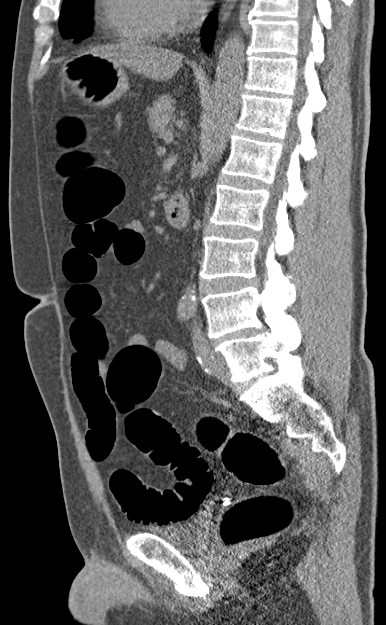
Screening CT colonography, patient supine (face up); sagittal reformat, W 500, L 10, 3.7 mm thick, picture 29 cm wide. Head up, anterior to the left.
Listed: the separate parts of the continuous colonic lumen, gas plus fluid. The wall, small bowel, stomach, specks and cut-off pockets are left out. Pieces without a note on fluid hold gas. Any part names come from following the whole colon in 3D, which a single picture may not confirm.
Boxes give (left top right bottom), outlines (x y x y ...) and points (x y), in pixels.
The plane lies in the midline. The open lumen of the colon shows in 8 places.
1. Transverse colon: (58 154 85 172); 1.2 cm wide.
2. Transverse colon: (60 121 80 143); 1.4 cm wide.
3. Transverse colon: (64 170 123 222); 3.3 cm wide.
4. Sigmoid colon: (107 346 159 402); 3.5 cm wide.
5. Sigmoid colon: outline (140 409 168 423 178 435 178 443 194 448 198 453 194 458 202 459 204 472 210 474 206 493 185 518 174 521 169 518 161 524 156 519 145 523 142 517 136 521 123 510 111 488 113 474 124 471 135 477 144 492 154 490 162 498 168 490 182 503 185 498 176 485 194 484 189 475 179 479 175 472 179 463 172 467 172 459 166 463 153 459 151 455 157 445 145 452 130 440 127 418); 2.6 cm wide.
6. Sigmoid colon near the rectum: (199 419 226 448); 1.8 cm wide.
7. Upper rectum or lowest sigmoid colon: (223 434 282 483); 3.0 cm wide.
8. Rectum: (223 499 289 541); 2.6 cm wide.